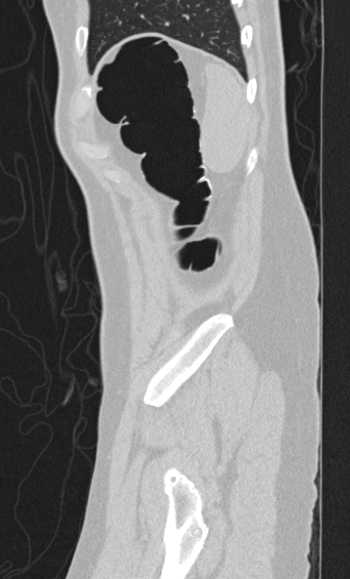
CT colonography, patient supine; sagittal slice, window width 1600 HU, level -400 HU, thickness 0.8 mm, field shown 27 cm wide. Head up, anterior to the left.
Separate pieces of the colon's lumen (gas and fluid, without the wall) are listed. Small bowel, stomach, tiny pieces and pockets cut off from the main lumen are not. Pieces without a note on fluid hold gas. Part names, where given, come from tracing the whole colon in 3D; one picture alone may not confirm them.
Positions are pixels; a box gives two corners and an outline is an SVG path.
The plane lies 12 cm left of the midline. The open lumen of the colon shows in 3 places.
1. Descending colon running into the splenic flexure: outline M146 37L160 39L153 45L165 41L177 55L173 62L180 61L186 74L192 100L190 118L198 125V167L203 170L196 182L205 181L209 190L202 199L207 204L198 223H176L175 211L180 201L152 186L142 168L147 153L132 151L122 139L121 128L130 123L123 122L127 116L115 123L98 107L97 94L103 89L98 78L104 66L113 62L124 44Z; 5.8 cm wide; gas-filled; some tagged residue lies along the wall.
2. Descending colon: x1=179 y1=228 x2=194 y2=237; 0.7 cm wide.
3. Descending colon: x1=180 y1=239 x2=216 y2=270; 2.0 cm wide.